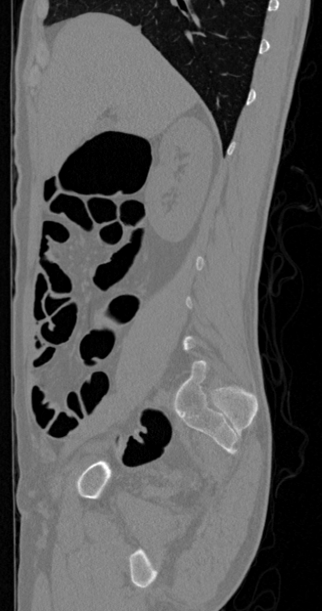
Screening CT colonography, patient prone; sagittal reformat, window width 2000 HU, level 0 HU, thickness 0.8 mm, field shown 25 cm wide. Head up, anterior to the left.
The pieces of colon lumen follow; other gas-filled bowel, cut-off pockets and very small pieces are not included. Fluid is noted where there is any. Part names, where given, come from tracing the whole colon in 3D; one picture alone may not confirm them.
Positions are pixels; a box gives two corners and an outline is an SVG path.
The plane lies 4 cm right of the midline. Colon lumen: one piece.
1. Transverse colon running into the right colic (hepatic) flexure: x1=59 y1=131 x2=151 y2=194; 4.6 cm wide.